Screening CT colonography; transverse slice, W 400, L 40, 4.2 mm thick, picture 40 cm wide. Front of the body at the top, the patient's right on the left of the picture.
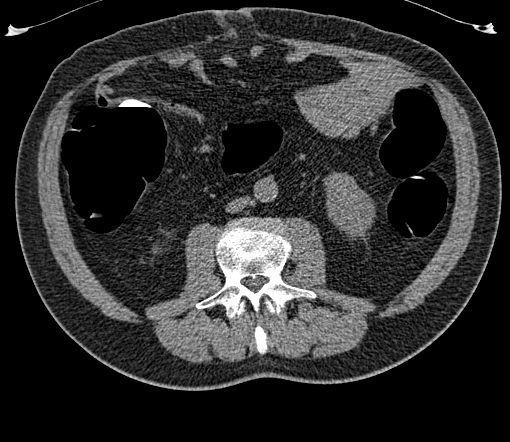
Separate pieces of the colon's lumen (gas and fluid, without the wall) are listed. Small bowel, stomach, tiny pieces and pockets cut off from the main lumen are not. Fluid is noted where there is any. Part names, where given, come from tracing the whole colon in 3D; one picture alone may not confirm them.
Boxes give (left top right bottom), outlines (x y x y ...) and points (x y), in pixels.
Patient prone (face down): fluid settles along the front wall.
The slice lies about 5 cm above the top of the iliac crests. Colon lumen: 6 pieces.
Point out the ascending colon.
Stretch from the ascending colon to the cecum, on the patient's right, (63 100 165 214), 5.3 cm wide, under 5% fluid, tagged bright, near 960 HU, up to 7 mm deep, fluid at (117 100 149 108); on the patient's right, (89 219 118 230), 0.8 cm wide.
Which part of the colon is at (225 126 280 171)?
Sigmoid colon, 2.9 cm wide.
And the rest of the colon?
Sigmoid colon near the descending colon, on the patient's left, (381 92 444 175), 3.5 cm wide.
Descending colon, on the patient's left, (391 209 406 232), 0.5 cm wide.
Descending colon, on the patient's left, (394 178 444 235), 3.2 cm wide.